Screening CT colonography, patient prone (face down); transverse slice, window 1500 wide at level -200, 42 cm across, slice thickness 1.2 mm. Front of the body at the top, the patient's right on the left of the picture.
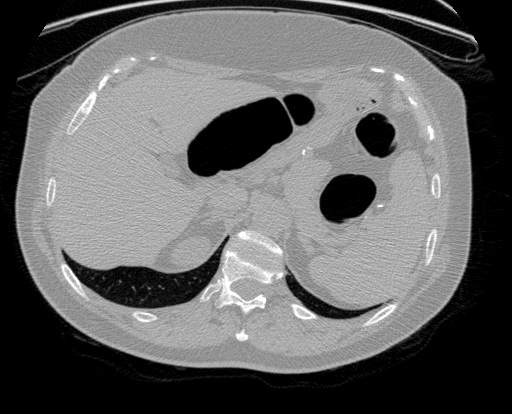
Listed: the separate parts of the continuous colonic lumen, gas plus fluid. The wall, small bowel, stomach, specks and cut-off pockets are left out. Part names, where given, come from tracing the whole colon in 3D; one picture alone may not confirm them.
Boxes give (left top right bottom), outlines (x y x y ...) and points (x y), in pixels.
Level: about 13 cm above the top of the iliac crests. 4 separate pieces of colon lumen.
Hepatic flexure, near the midline, at outline (268 98 276 99 289 119 291 132 284 139 240 167 219 169 210 175 198 174 190 168 189 146 214 119): 4.5 cm wide, gas-filled, no fluid. Transverse colon near the hepatic flexure, on the patient's left, at (284 94 313 124): 1.9 cm wide, filled with gas. Descending colon, on the patient's left, at (320 174 375 222): 3.5 cm wide, no fluid. Transverse colon near the splenic flexure, on the patient's left, at (356 113 394 156): 2.6 cm wide, gas-filled, no fluid.